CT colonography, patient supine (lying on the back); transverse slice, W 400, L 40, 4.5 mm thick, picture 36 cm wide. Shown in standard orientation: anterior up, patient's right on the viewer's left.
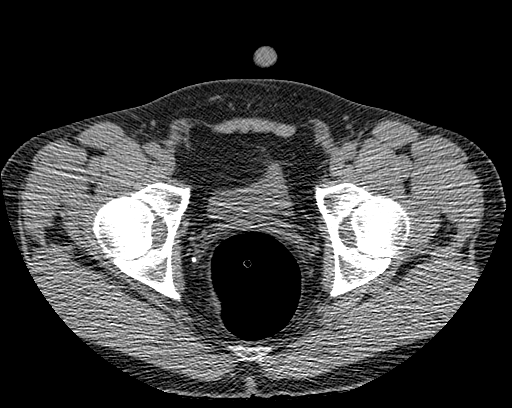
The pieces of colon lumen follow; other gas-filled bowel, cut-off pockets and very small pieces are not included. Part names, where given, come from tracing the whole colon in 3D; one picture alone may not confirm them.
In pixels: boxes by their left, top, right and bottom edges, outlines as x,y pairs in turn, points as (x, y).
The slice lies about 15 cm below the iliac crests. The open lumen of the colon shows in one place.
1. Rectum, near the midline: (l=213, t=233, r=299, b=339); 5.5 cm wide; gas-filled, no fluid.